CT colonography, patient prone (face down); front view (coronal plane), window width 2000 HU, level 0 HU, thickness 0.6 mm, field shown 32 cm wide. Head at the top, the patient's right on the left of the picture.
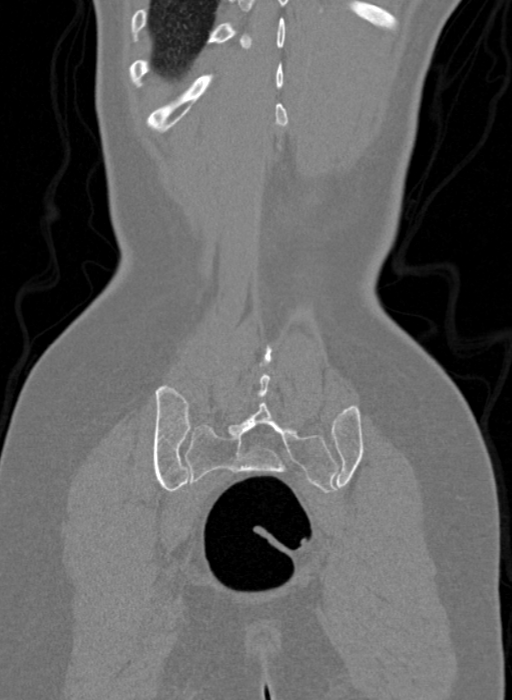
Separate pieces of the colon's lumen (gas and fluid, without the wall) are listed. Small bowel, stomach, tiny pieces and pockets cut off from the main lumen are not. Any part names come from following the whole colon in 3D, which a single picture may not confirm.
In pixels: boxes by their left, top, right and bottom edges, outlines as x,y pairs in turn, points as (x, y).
One piece of colon lumen.
1. Rectum near the sigmoid colon, near the midline: (l=205, t=477, r=310, b=590); 3.7 cm wide; gas-filled, no fluid.